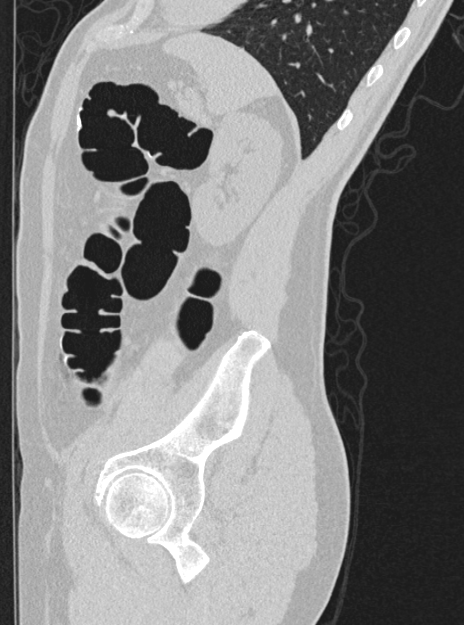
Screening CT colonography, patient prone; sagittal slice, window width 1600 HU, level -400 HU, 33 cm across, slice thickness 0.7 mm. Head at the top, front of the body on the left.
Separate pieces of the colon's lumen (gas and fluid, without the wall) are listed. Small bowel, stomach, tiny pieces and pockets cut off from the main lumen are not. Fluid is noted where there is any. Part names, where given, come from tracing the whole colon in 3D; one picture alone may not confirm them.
Boxes give (left top right bottom), outlines (x y x y ...) and points (x y), in pixels.
The plane lies 8 cm left of the midline. The open lumen of the colon shows in 8 places.
Transverse colon at (60 266 121 382): 2.8 cm wide. Stretch from the descending colon to the transverse colon at (79 82 212 180): 3.0 cm wide, gas-filled; some tagged residue lies along the wall. Transverse colon at (83 388 99 403): 0.9 cm wide. Transverse colon at (84 233 121 272): 2.1 cm wide. Transverse colon at (122 178 146 194): 0.9 cm wide. Sigmoid colon at (122 181 190 298): 3.5 cm wide. Descending colon near the sigmoid colon at (178 298 212 348): 2.2 cm wide. Descending colon at (189 269 220 296): 1.7 cm wide.